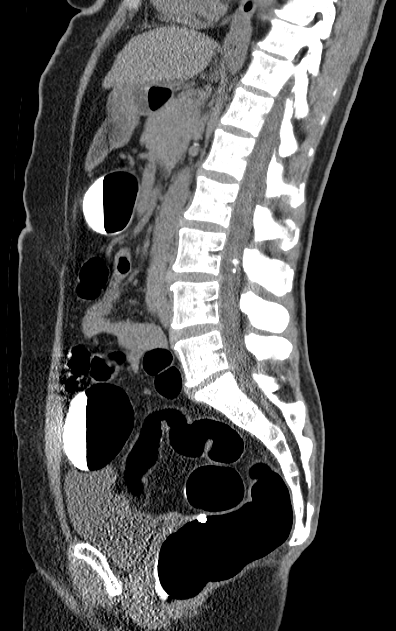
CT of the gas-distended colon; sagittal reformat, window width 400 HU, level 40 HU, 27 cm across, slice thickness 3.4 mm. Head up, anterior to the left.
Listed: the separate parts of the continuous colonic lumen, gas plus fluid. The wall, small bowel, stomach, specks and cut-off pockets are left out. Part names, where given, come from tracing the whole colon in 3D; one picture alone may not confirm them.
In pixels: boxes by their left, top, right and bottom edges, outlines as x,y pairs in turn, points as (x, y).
The fluid lies against the anterior wall of the bowel, so the patient is prone.
The plane lies in the midline. Colon lumen: 6 pieces.
1. Cecum: (l=63, t=385, r=132, b=469); 4.3 cm wide; 35% of it is fluid, contrast-tagged, about 910 HU, up to 18 mm deep, fluid at (l=63, t=392, r=89, b=469).
2. Transverse colon: (l=83, t=174, r=136, b=232); 3.3 cm wide; about 35% fluid, contrast-tagged, about 1080 HU, up to 17 mm deep, fluid at (l=83, t=176, r=107, b=232).
3. Sigmoid colon: outline (152,416,153,418,154,416,157,418,159,416,158,435,155,445,152,447,153,453,149,463,142,468,139,475,134,480,130,477,130,458,141,439,141,435,147,421,149,421); 1.3 cm wide; gas-filled, no fluid.
4. Rectum near the sigmoid colon: outline (267,474,279,477,287,491,291,522,281,543,247,561,226,578,207,579,191,595,159,594,158,566,167,539,194,521,196,528,203,528,210,517,240,511,254,501,252,490); 3.8 cm wide; under 5% fluid, contrast-tagged, about 920 HU, up to 8 mm deep, fluid at (l=156, t=579, r=167, b=595).
5. Sigmoid colon: outline (169,412,183,418,184,424,189,427,199,421,212,421,228,427,241,441,240,453,231,461,215,459,210,455,214,447,214,439,211,435,203,439,198,454,189,455,179,452,171,441,172,425,163,415); 1.9 cm wide; gas-filled, no fluid.
6. Sigmoid colon: (l=187, t=467, r=242, b=510); 2.9 cm wide; no fluid.